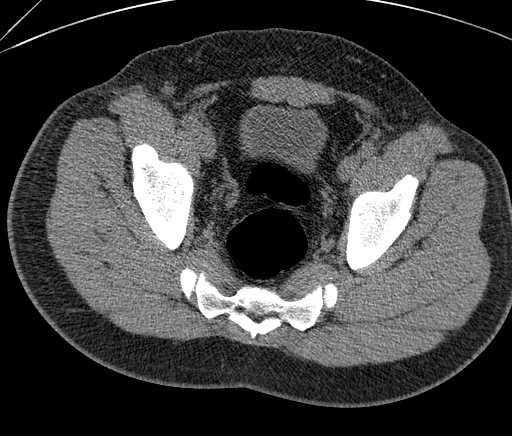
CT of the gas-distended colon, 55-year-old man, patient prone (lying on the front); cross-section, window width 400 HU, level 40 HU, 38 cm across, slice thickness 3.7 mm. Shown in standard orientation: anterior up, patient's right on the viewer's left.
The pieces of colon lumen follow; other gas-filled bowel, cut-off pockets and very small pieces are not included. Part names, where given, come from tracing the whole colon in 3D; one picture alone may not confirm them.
Boxes give (left top right bottom), outlines (x y x y ...) and points (x y), in pixels.
The slice lies about 11 cm below the top of the iliac crests. 2 separate pieces of colon lumen.
| Part | Side | Place | Width | Content |
| --- | --- | --- | --- | --- |
| rectum near the sigmoid colon | near the midline | (228 210 305 276) | 4.3 cm | gas-filled, no fluid |
| upper rectum or lowest sigmoid colon | near the midline | outline (268 168 279 170 304 185 307 193 306 199 297 202 288 202 286 199 273 197 264 189 259 191 252 189 250 181 255 173) | 1.9 cm | no fluid |
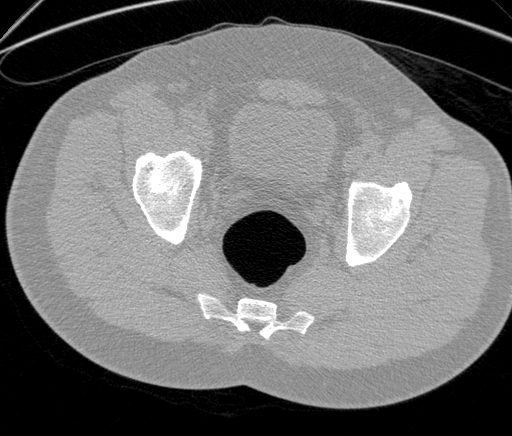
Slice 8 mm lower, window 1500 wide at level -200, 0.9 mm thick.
One piece of colon lumen.
| Part | Side | Place | Width | Content |
| --- | --- | --- | --- | --- |
| rectum near the sigmoid colon | near the midline | (223 211 304 286) | 4.8 cm | no fluid |
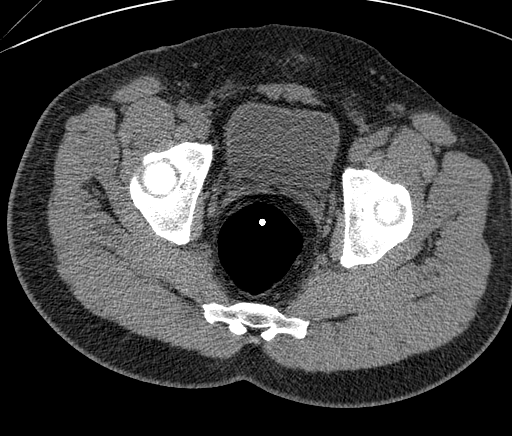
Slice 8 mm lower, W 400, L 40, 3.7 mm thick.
Colon lumen: one piece.
| Part | Side | Place | Width | Content |
| --- | --- | --- | --- | --- |
| rectum near the sigmoid colon | near the midline | (219 205 300 292) | 4.5 cm | gas, with bright residue at its wall |